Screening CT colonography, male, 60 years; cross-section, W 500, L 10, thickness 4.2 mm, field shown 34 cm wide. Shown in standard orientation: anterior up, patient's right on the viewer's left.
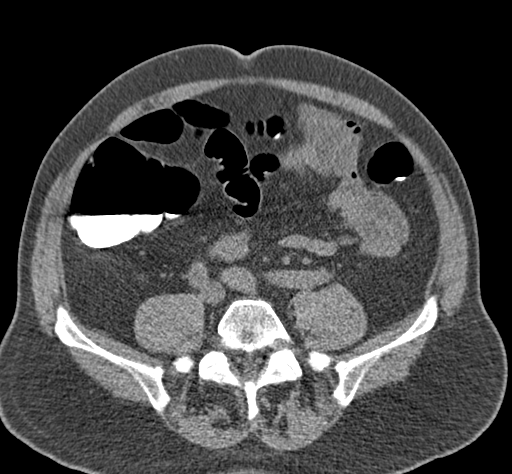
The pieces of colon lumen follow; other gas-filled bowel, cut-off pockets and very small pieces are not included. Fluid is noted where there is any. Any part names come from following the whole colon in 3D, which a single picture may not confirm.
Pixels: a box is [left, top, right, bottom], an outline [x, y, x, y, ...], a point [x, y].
The fluid lies against the back wall of the bowel, so the patient is supine.
Level: about 2 cm below the iliac crests. Colon lumen: 2 pieces.
1. Colon, on the patient's right: outline [112, 138, 130, 146, 143, 163, 158, 163, 163, 173, 166, 168, 175, 168, 190, 174, 197, 188, 194, 199, 185, 208, 175, 216, 162, 216, 151, 230, 139, 228, 126, 240, 94, 247, 85, 242, 84, 223, 80, 223, 80, 232, 74, 225, 73, 197, 86, 168, 91, 172, 98, 165, 96, 151]; 5.0 cm wide; fluid fills about 25%, tagged (1300 HU), up to 24 mm deep, fluid at [73, 211, 177, 247].
2. Colon, on the patient's left: [370, 143, 410, 180]; 2.0 cm wide.